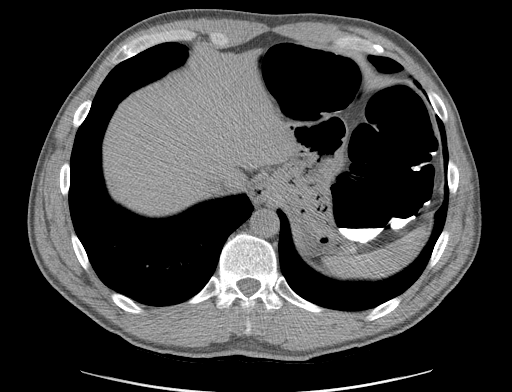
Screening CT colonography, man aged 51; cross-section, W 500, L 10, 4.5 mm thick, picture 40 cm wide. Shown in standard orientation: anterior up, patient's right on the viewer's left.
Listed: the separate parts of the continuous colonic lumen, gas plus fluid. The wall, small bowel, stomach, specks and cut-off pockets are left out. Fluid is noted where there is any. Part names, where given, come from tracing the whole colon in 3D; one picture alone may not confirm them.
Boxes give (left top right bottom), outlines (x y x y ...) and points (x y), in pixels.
The fluid lies against the posterior wall of the bowel, so the patient is supine.
Level: about 18 cm above the iliac crests. The open lumen of the colon shows in 2 places.
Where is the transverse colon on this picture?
On the patient's left, (263 44 359 117), 5.0 cm wide.
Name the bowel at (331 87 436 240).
Left colic (splenic) flexure, 4.1 cm wide, fluid fills about 5%, tagged bright, near 1180 HU, up to 12 mm deep, fluid at (392 214 413 228) and (339 226 382 240).